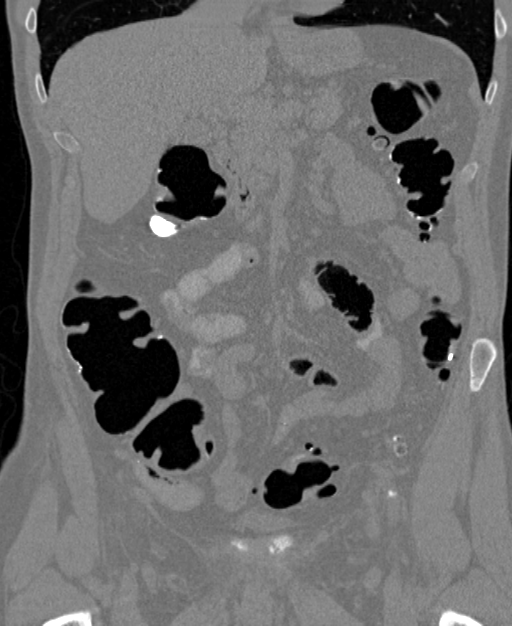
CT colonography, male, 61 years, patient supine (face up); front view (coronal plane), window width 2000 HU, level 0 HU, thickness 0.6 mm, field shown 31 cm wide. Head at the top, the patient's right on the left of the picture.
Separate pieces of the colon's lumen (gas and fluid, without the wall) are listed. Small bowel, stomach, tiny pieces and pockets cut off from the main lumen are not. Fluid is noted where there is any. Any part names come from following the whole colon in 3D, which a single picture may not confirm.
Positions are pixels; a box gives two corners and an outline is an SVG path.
Colon lumen: 8 pieces.
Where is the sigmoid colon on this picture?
Near the midline, outline M302 462H322L330 469L334 466L338 468L331 470L329 476L322 483L304 486L296 503L283 508H275L267 503L264 496L268 491L265 482L270 474L278 469L292 476Z, 1.9 cm wide; on the patient's left, x1=319 y1=486 x2=335 y2=496, 0.6 cm wide; on the patient's left, outline M435 312H442L445 314V318L454 327L457 329L459 325L460 327L457 338H450L448 340L449 344L446 349V354L441 361H432L424 354L428 335L422 333L421 325L428 320L434 319L436 316Z, 1.5 cm wide.
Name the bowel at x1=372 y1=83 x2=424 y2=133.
Splenic flexure, 2.4 cm wide.
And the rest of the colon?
Cecum near the ascending colon, on the patient's right, outline M124 296L136 305L119 310L118 318L128 320L143 311L151 329L136 336L131 344L145 349L150 340H166L175 353L178 377L171 392L158 395L133 427L112 433L96 417L95 403L105 391L91 389L82 374L81 363L68 346L69 335L85 334L90 322L87 319L79 324H65L63 315L68 302L78 297Z, 3.7 cm wide, gas, with bright residue at its wall.
Cecum, on the patient's right, outline M182 400L196 401L200 406L201 419L192 423L190 429L198 457L186 468H166L159 465L162 455L159 445L153 449L150 457H146L142 450L137 452L133 444L147 424L169 406Z, 2.3 cm wide.
Hepatic flexure, on the patient's right, x1=156 y1=145 x2=225 y2=219, 2.8 cm wide, gas-filled; some tagged residue lies along the wall.
Descending colon, on the patient's left, outline M417 139L436 140L432 153L446 150L453 162L449 174L439 178L441 185L449 184L440 207L432 214L420 215L409 209L408 202L419 200L423 193L408 191L409 188L403 186L399 175L404 164L393 159L396 145Z, 2.3 cm wide, gas, with bright residue at its wall.